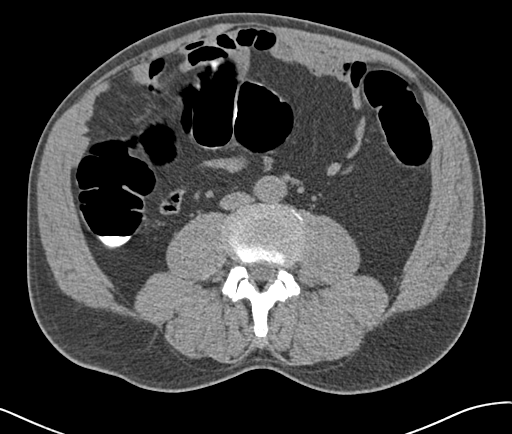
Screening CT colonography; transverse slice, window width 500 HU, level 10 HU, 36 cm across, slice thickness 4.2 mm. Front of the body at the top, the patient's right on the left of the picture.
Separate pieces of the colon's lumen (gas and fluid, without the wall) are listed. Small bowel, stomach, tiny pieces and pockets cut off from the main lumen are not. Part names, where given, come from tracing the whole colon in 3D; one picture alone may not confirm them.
Pixels: a box is [left, top, right, bottom], an outline [x, y, x, y, ...], a point [x, y].
The fluid lies against the posterior wall of the bowel, so the patient is supine (lying on the back).
Level: about 2 cm above the top of the iliac crests. Colon lumen: 5 pieces.
1. Loop of colon, on the patient's right: outline [107, 144, 123, 146, 125, 153, 143, 163, 153, 178, 145, 193, 124, 182, 119, 184, 120, 189, 137, 198, 141, 206, 128, 208, 130, 213, 135, 213, 137, 224, 118, 245, 106, 244, 99, 237, 83, 211, 88, 202, 80, 199, 82, 193, 97, 192, 101, 186, 82, 187, 79, 167, 87, 157, 101, 159, 94, 149]; 3.0 cm wide; fluid fills about 5%, contrast-tagged, about 730 HU, up to 8 mm deep, fluid at [99, 234, 129, 245].
2. Loop of colon, on the patient's right: outline [151, 133, 162, 134, 171, 145, 172, 149, 170, 154, 164, 155, 159, 160, 153, 157, 153, 150, 150, 147, 147, 148, 145, 138, 148, 137]; 1.3 cm wide; no fluid.
3. Loop of colon, on the patient's right: [193, 76, 235, 145]; 2.6 cm wide; gas-filled; some tagged residue lies along the wall.
4. Loop of colon, near the midline: [235, 83, 291, 149]; 3.6 cm wide; gas-filled; some tagged residue lies along the wall.
5. Loop of colon, on the patient's left: outline [377, 72, 390, 73, 404, 83, 403, 90, 411, 93, 427, 123, 430, 147, 419, 162, 402, 160, 389, 143, 380, 118, 385, 106, 383, 103, 372, 104, 366, 93, 368, 76]; 2.9 cm wide; gas-filled, no fluid.